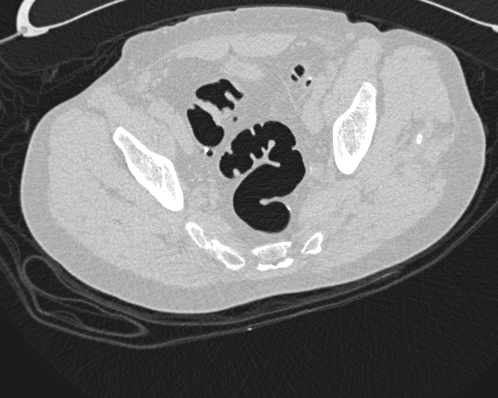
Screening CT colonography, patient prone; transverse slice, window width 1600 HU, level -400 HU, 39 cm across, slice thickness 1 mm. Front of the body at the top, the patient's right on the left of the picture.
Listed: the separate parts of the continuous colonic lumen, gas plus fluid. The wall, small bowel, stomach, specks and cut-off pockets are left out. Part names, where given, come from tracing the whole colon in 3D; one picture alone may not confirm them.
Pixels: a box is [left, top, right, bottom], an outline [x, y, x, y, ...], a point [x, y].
Height: about 11 cm below the top of the iliac crests. Colon lumen: 3 pieces.
| Part | Side | Place | Width | Content |
| --- | --- | --- | --- | --- |
| sigmoid colon | on the patient's right | outline [196, 106, 209, 114, 215, 125, 217, 127, 221, 127, 222, 129, 223, 135, 219, 142, 215, 145, 202, 143, 194, 133, 187, 113, 188, 110, 194, 110] | 1.8 cm | filled with gas |
| sigmoid colon | near the midline | outline [222, 79, 229, 82, 241, 95, 237, 98, 228, 89, 224, 91, 223, 95, 229, 102, 233, 104, 232, 108, 226, 105, 220, 109, 215, 103, 208, 99, 198, 97, 196, 94, 199, 88, 209, 84, 219, 83] | 1.4 cm | gas only |
| sigmoid colon near the rectum | near the midline | outline [270, 121, 288, 128, 294, 138, 290, 148, 299, 153, 304, 168, 301, 179, 288, 193, 258, 200, 263, 206, 279, 202, 288, 211, 286, 224, 277, 231, 254, 228, 234, 207, 234, 194, 248, 175, 262, 165, 276, 168, 281, 165, 269, 158, 275, 140, 268, 139, 266, 149, 260, 147, 259, 157, 248, 153, 252, 163, 245, 171, 234, 167, 229, 177, 220, 168, 222, 156, 233, 153, 232, 142, 238, 134, 249, 130, 254, 136, 255, 125, 262, 127] | 2.5 cm | no fluid |